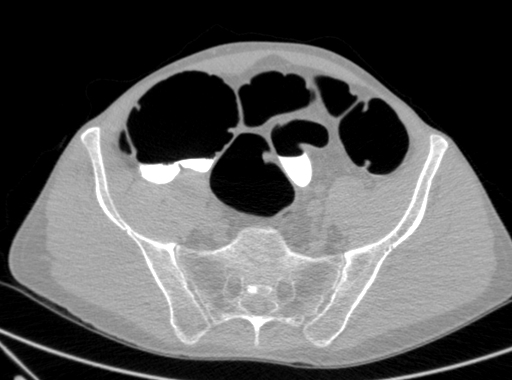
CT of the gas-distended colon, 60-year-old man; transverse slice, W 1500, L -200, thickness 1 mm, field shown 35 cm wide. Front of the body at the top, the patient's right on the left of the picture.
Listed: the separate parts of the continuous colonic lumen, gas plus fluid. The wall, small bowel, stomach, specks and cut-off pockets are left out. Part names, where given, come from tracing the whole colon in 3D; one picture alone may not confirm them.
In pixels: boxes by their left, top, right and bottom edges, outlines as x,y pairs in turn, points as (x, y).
The fluid lies against the back wall of the bowel, so the patient is supine (face up).
The slice lies about 8 cm below the top of the iliac crests. 5 separate pieces of colon lumen.
1. Cecum, on the patient's right: (l=128, t=71, r=237, b=187); 6.0 cm wide; fluid fills about 15%, tagged bright, near 1130 HU, up to 22 mm deep, fluid at (l=140, t=156, r=212, b=187).
2. Sigmoid colon near the rectum, near the midline: (l=211, t=134, r=293, b=215); 3.8 cm wide; gas only.
3. Sigmoid colon, near the midline: (l=239, t=72, r=309, b=125); 2.9 cm wide; gas-filled, no fluid.
4. Sigmoid colon, near the midline: outline (293,121,318,124,326,130,327,134,327,140,321,146,305,141,296,143,300,153,304,154,304,184,295,183,287,175,280,163,279,154,272,139,274,130); 1.7 cm wide; 30% of it is fluid, contrast-tagged, about 940 HU, up to 22 mm deep, fluid at (l=278, t=153, r=304, b=184).
5. Sigmoid colon, on the patient's left: (l=339, t=99, r=407, b=173); 3.5 cm wide; gas-filled, no fluid.